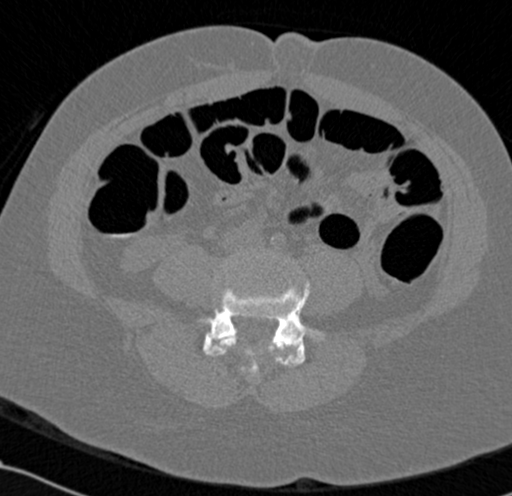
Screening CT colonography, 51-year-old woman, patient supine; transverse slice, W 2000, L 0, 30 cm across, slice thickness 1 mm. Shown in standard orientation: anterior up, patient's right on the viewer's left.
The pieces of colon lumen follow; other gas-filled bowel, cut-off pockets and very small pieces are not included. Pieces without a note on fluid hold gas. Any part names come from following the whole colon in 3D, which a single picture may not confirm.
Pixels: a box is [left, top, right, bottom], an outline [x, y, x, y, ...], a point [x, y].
The slice lies at the top of the iliac crests. 3 separate pieces of colon lumen.
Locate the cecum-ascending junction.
On the patient's right, [89, 145, 157, 232], 3.0 cm wide, gas-filled; some tagged residue lies along the wall; on the patient's right, [165, 172, 187, 212], 1.2 cm wide.
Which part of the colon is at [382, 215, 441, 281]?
Descending colon near the sigmoid colon, 2.8 cm wide.